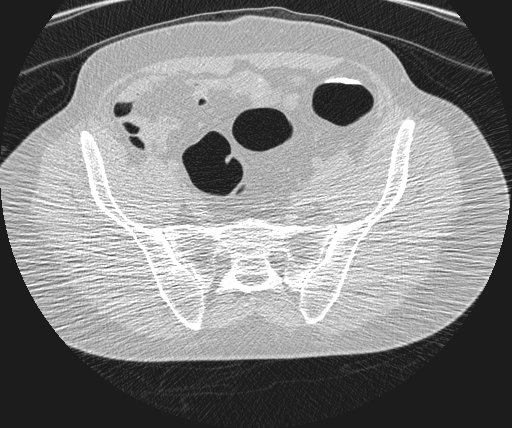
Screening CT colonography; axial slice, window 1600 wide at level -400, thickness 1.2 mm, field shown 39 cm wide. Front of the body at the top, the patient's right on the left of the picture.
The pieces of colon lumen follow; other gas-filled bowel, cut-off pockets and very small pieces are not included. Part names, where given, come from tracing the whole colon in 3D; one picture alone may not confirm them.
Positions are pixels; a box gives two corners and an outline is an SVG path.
The fluid lies against the anterior wall of the bowel, so the patient is prone.
Level: about 7 cm below the iliac crests. Colon lumen: 3 pieces.
1. Loop of colon, on the patient's right: outline M213 131L223 137L229 145L230 152L225 155V164L235 159L242 171L239 181L224 195L197 187L183 162L182 156L185 151Z; 3.0 cm wide; filled with gas.
2. Loop of colon, near the midline: x1=233 y1=108 x2=291 y2=150; 3.2 cm wide; gas-filled, no fluid.
3. Loop of colon, on the patient's left: x1=313 y1=78 x2=372 y2=125; 3.5 cm wide; 10% of it is fluid, tagged (1280 HU), up to 5 mm deep, fluid at x1=324 y1=78 x2=356 y2=84.